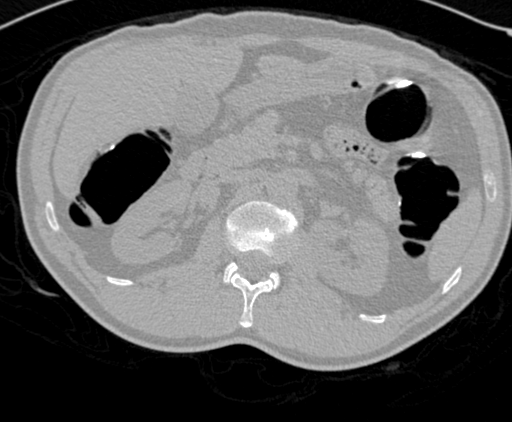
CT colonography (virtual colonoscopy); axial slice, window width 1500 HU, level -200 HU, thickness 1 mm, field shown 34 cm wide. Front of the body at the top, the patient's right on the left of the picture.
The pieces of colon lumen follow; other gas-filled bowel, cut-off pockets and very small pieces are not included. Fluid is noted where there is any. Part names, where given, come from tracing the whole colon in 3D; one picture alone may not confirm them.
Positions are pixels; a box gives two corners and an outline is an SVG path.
Position: prone (lying on the front), as the fluid layers on the front side.
The slice lies about 8 cm above the iliac crests. Colon lumen: 5 pieces.
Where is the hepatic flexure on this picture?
On the patient's right, x1=70 y1=204 x2=89 y2=225, 0.8 cm wide; on the patient's right, outline M147 131L169 147V151L163 147L168 164L116 220L106 223L81 195V185L93 163L125 138L140 134L153 140Z, 3.6 cm wide.
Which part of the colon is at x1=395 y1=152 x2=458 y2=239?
Descending colon, 3.0 cm wide, under 5% fluid, tagged bright, near 910 HU, up to 5 mm deep, fluid at x1=407 y1=152 x2=426 y2=159.
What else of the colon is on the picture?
Transverse colon near the left colic (splenic) flexure, on the patient's left, x1=366 y1=79 x2=426 y2=141, 3.2 cm wide, fluid fills about 10%, contrast-tagged, about 610 HU, up to 8 mm deep, fluid at x1=387 y1=79 x2=411 y2=90.
Descending colon, on the patient's left, x1=404 y1=242 x2=423 y2=255, 0.8 cm wide.